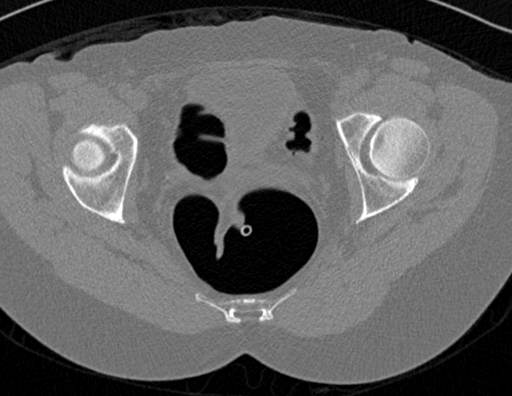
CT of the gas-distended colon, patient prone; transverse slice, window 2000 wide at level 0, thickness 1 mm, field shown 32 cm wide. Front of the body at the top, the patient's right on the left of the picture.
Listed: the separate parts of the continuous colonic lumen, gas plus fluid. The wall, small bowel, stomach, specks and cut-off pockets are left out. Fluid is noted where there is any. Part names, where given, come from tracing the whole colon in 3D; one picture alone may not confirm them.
In pixels: boxes by their left, top, right and bottom edges, outlines as x,y pairs in turn, points as (x, y).
The slice lies about 12 cm below the iliac crests. 4 separate pieces of colon lumen.
| Part | Side | Place | Width | Content |
| --- | --- | --- | --- | --- |
| cecum | on the patient's right | (l=174, t=106, r=226, b=177) | 2.1 cm | gas |
| rectum near the sigmoid colon | across the midline | (l=174, t=190, r=317, b=293) | 4.0 cm | gas |
| cecum | on the patient's right | (l=185, t=97, r=205, b=105) | 0.5 cm | both gas and fluid |
| sigmoid colon | on the patient's left | outline (299,113,306,114,308,117,309,129,304,133,304,137,310,142,307,147,307,150,300,147,289,148,287,146,287,142,293,141,295,139,296,133,293,129,291,129,297,124,295,116) | 0.8 cm | gas |